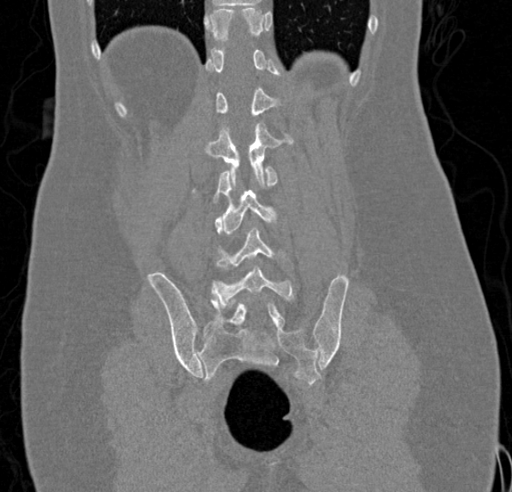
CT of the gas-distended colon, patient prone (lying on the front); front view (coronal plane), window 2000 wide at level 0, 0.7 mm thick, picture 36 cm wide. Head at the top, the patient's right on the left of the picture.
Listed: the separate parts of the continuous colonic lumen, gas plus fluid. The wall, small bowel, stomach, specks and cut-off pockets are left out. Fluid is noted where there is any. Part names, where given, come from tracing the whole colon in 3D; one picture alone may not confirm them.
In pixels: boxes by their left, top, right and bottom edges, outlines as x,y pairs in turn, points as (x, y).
Colon lumen: one piece.
1. Rectum, near the midline: (l=225, t=371, r=290, b=450); 4.0 cm wide.